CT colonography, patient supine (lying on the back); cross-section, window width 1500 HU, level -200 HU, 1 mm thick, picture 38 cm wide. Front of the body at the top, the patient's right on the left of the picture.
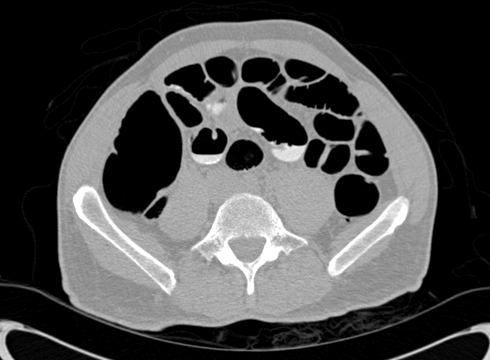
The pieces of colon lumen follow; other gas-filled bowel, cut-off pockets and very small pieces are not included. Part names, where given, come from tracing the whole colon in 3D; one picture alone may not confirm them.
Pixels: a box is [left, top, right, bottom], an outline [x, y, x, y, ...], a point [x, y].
The slice lies about 2 cm below the iliac crests. Colon lumen: 3 pieces.
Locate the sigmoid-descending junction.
On the patient's left, [335, 175, 378, 215], 2.9 cm wide, gas only.
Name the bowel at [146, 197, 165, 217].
Cecum, 0.7 cm wide, gas-filled, no fluid.
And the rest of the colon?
Cecum, on the patient's right, [103, 91, 181, 212], 5.0 cm wide, gas-filled, no fluid.